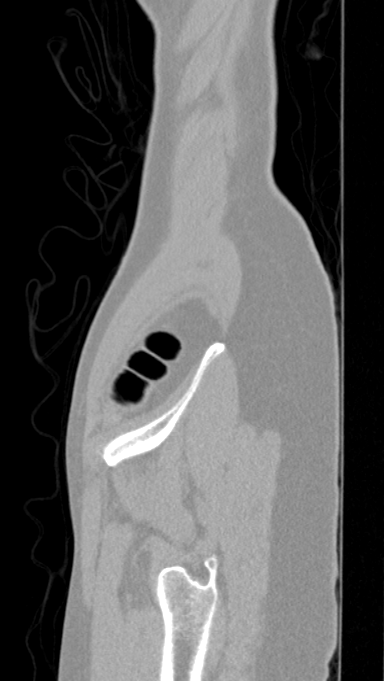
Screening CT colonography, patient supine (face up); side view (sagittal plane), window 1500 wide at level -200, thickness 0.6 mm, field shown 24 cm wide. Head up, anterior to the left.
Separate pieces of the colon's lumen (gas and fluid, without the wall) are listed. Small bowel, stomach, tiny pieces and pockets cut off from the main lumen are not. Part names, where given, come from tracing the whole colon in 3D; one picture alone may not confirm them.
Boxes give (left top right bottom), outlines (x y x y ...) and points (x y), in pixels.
The plane lies 13 cm right of the midline. The open lumen of the colon shows in 3 places.
| Part | Place | Width | Content |
| --- | --- | --- | --- |
| colon | (115 371 144 401) | 1.6 cm | no fluid |
| colon | (129 352 165 378) | 1.2 cm | gas-filled, no fluid |
| colon | (146 332 179 358) | 1.4 cm | gas-filled, no fluid |